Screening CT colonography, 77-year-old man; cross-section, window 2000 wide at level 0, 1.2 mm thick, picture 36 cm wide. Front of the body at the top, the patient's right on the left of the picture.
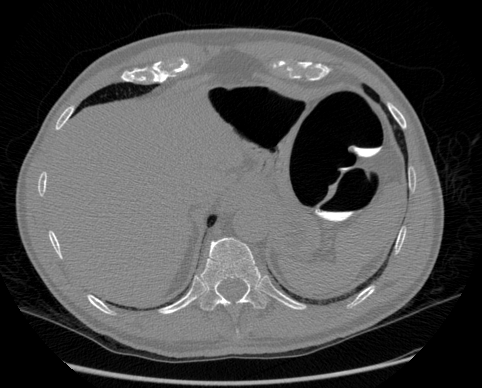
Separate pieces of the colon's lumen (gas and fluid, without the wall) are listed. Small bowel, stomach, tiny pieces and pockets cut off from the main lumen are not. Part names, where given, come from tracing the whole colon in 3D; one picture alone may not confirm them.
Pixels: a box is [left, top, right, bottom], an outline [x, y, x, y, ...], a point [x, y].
Patient supine: fluid settles along the posterior wall.
Level: about 15 cm above the top of the iliac crests. The open lumen of the colon shows in 2 places.
1. Left colic (splenic) flexure running into the transverse colon, on the patient's left: outline [338, 92, 354, 93, 368, 105, 380, 123, 380, 149, 363, 156, 353, 149, 353, 143, 348, 145, 347, 151, 355, 156, 353, 164, 339, 166, 339, 174, 327, 185, 325, 195, 314, 205, 307, 205, 300, 201, 291, 181, 295, 139, 315, 107]; 4.0 cm wide; a little fluid, contrast-tagged, about 1230 HU, up to 9 mm deep, fluid at [353, 145, 380, 156].
2. Left colic (splenic) flexure, on the patient's left: outline [354, 169, 361, 169, 369, 182, 372, 175, 376, 176, 376, 188, 370, 200, 357, 212, 342, 220, 333, 221, 320, 216, 315, 208, 319, 209, 329, 201, 336, 193, 344, 174]; 2.5 cm wide; fluid fills about 20%, tagged (1040 HU), up to 11 mm deep, fluid at [315, 207, 358, 221].